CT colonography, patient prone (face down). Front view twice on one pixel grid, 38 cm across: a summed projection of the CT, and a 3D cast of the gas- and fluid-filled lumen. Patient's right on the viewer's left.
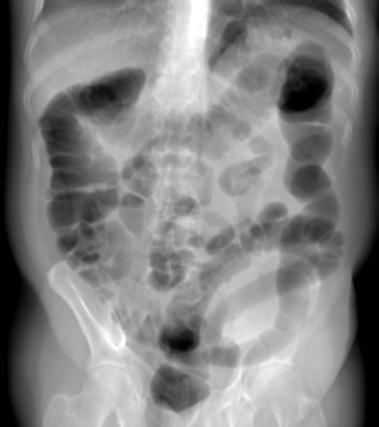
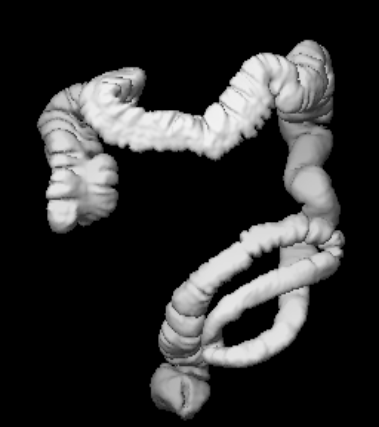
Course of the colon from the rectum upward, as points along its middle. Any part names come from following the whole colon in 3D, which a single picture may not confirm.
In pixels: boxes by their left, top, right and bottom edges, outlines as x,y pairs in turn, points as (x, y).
Rectum: (186, 413) -> (178, 392) -> (187, 362) -> (198, 359).
Rectosigmoid region: (198, 359) -> (176, 348) -> (185, 323).
Sigmoid colon: (185, 323) -> (195, 295) -> (220, 271) -> (251, 246) -> (286, 233) -> (322, 232) -> (327, 262) -> (295, 275) -> (260, 290) -> (226, 313) -> (214, 337) -> (227, 357) -> (264, 347) -> (288, 318).
Sigmoid-descending junction: (288, 318) -> (289, 289) -> (293, 260) -> (296, 241).
Descending colon: (296, 241) -> (322, 215) -> (309, 185) -> (302, 180) -> (314, 150) -> (299, 127) -> (307, 103) -> (308, 87) -> (311, 79).
Left colic (splenic) flexure: (311, 79) -> (305, 67) -> (304, 87).
Transverse colon: (304, 87) -> (275, 79) -> (248, 92) -> (229, 123) -> (196, 137) -> (158, 129) -> (119, 129) -> (96, 102) -> (120, 90) -> (118, 95).
Right colic (hepatic) flexure: (118, 95) -> (88, 102) -> (63, 124).
Ascending colon: (63, 124) -> (70, 143).
Cecum-ascending junction: (70, 143) -> (75, 175).
Cecum: (75, 175) -> (71, 208) -> (68, 210).
Length along the centre, lowest rectum to cecum: 170 cm. Lumen volume: 1,620 mL gas, under 10 mL fluid. The lumen is widest in the descending colon (4.0 cm). Above the top of the iliac crests, the splenic flexure rises 19 cm and the hepatic flexure 14 cm. The sigmoid colon loops up to 2 cm above the top of the iliac crests.